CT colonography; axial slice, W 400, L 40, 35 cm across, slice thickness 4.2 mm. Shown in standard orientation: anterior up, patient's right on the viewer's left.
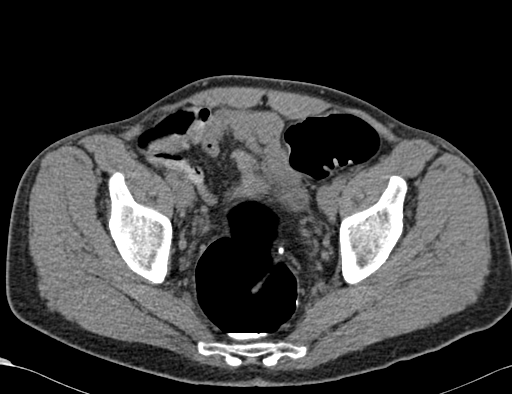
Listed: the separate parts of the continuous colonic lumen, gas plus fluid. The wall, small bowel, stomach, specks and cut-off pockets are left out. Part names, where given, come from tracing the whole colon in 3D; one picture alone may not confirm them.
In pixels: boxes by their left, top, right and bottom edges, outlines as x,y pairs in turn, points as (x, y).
Position: supine (lying on the back), as the fluid layers on the posterior side.
Level: about 12 cm below the top of the iliac crests. The open lumen of the colon shows in 2 places.
1. Rectum near the sigmoid colon, near the midline: outline (244,207,261,209,270,217,264,243,265,267,249,282,249,295,258,298,283,269,294,280,295,297,292,311,268,334,238,338,230,336,202,306,197,268,212,244,234,239,233,215); 3.7 cm wide; under 5% fluid, tagged bright, near 550 HU, up to 5 mm deep, fluid at (l=227, t=331, r=269, b=338).
2. Sigmoid colon, on the patient's left: (l=286, t=115, r=377, b=176); 3.0 cm wide; filled with gas.
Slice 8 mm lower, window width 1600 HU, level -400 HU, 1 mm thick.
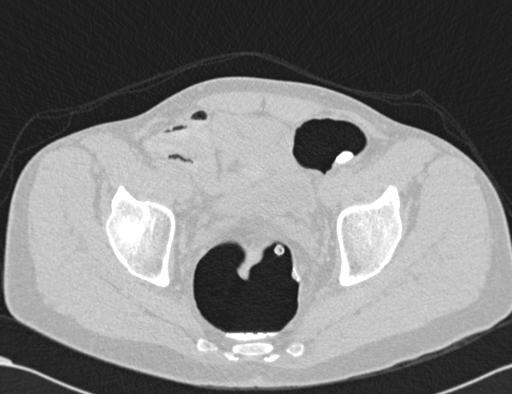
The open lumen of the colon shows in 2 places.
1. Rectum near the sigmoid colon, near the midline: (l=194, t=243, r=297, b=339); 4.1 cm wide; about 5% fluid, contrast-tagged, about 680 HU, up to 6 mm deep, fluid at (l=225, t=331, r=277, b=339).
2. Sigmoid colon, on the patient's left: (l=293, t=119, r=365, b=173); 3.1 cm wide; gas, with bright residue at its wall.
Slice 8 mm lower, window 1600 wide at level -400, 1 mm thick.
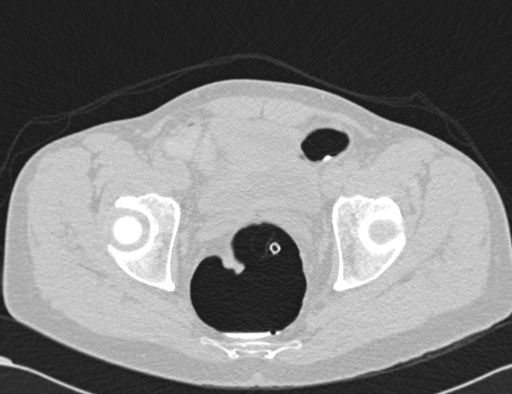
The open lumen of the colon shows in 2 places.
1. Rectum near the sigmoid colon, near the midline: (l=191, t=224, r=305, b=338); 4.7 cm wide; fluid fills about 5%, tagged bright, near 570 HU, up to 6 mm deep, fluid at (l=222, t=330, r=275, b=338).
2. Sigmoid colon, on the patient's left: (l=302, t=129, r=347, b=160); 1.7 cm wide; gas-filled, no fluid.